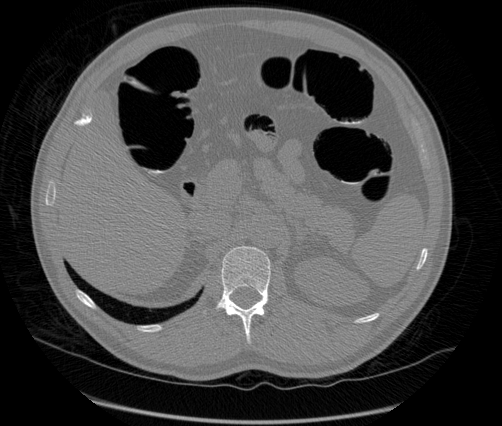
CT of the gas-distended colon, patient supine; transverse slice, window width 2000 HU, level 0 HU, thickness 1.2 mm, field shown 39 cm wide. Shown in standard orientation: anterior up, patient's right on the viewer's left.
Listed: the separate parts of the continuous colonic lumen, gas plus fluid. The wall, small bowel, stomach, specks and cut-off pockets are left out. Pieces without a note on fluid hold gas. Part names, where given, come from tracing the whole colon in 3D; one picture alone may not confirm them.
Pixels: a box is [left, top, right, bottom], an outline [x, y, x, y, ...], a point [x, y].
Level: about 12 cm above the top of the iliac crests. The open lumen of the colon shows in 5 places.
1. Right colic (hepatic) flexure running into the ascending colon, on the patient's right: [118, 47, 199, 174]; 4.2 cm wide; a little fluid, tagged (220 HU), up to 6 mm deep, fluid at [145, 167, 164, 174].
2. Transverse colon, near the midline: [262, 58, 290, 87]; 2.1 cm wide.
3. Transverse colon near the splenic flexure, on the patient's left: [293, 50, 373, 120]; 3.9 cm wide.
4. Descending colon, on the patient's left: [314, 127, 391, 181]; 3.9 cm wide; gas, with bright residue at its wall.
5. Descending colon, on the patient's left: [362, 176, 388, 199]; 1.6 cm wide.